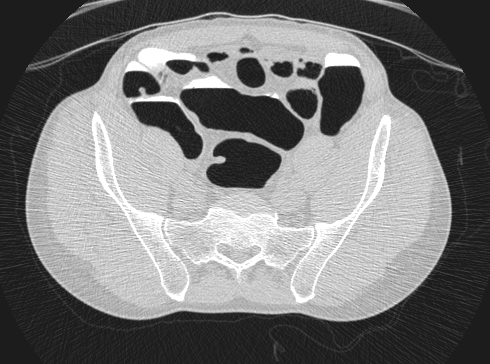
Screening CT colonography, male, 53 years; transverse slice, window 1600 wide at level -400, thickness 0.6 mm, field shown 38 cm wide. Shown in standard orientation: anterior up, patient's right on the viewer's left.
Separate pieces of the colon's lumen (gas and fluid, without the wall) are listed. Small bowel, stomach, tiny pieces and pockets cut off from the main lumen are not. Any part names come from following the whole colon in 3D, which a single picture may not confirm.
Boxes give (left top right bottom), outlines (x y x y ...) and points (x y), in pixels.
Patient prone: fluid settles along the anterior wall.
The slice lies about 7 cm below the top of the iliac crests. The open lumen of the colon shows in 3 places.
| Part | Side | Place | Width | Content |
| --- | --- | --- | --- | --- |
| colonic loop | across the midline | outline (212 76 241 95 276 94 277 100 302 124 302 135 297 143 285 149 250 131 204 125 186 106 181 93 192 81) | 3.5 cm | fluid fills about 10%, tagged bright, near 830 HU, up to 12 mm deep, fluid at (184 76 231 90) and (267 94 278 99) |
| colonic loop | near the midline | (207 139 280 187) | 3.5 cm | gas-filled, no fluid |
| colonic loop | on the patient's left | (318 53 363 134) | 3.3 cm | about 15% fluid, tagged (940 HU), up to 13 mm deep, fluid at (325 53 360 68) |